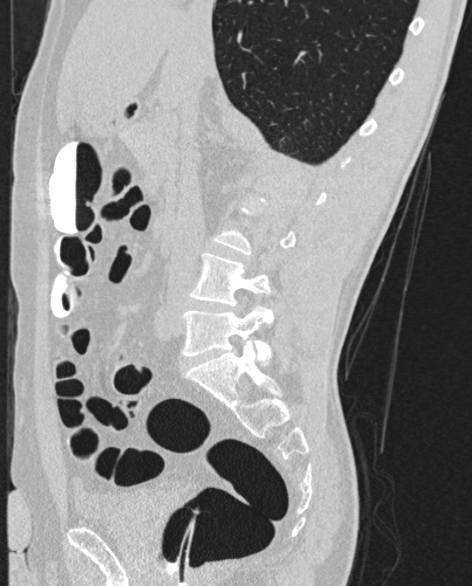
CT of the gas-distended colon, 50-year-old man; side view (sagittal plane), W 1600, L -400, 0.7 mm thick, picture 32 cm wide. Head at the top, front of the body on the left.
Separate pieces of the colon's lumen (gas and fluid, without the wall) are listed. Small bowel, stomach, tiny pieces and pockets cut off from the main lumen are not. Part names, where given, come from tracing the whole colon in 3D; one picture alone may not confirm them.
Pixels: a box is [left, top, right, bottom], an outline [x, y, x, y, ...], a point [x, y].
Patient prone: fluid settles along the front wall.
The plane lies 2 cm right of the midline. 5 separate pieces of colon lumen.
1. Transverse colon: [49, 143, 100, 232]; 3.3 cm wide; fluid fills about 60%, tagged bright, near 980 HU, up to 21 mm deep, fluid at [49, 143, 79, 232].
2. Sigmoid colon: [71, 429, 97, 455]; 1.5 cm wide; gas-filled, no fluid.
3. Sigmoid colon: [96, 448, 163, 486]; 2.2 cm wide; no fluid.
4. Sigmoid colon: [147, 399, 209, 452]; 3.4 cm wide; gas-filled, no fluid.
5. Rectum: outline [225, 440, 256, 449, 277, 471, 287, 496, 284, 515, 268, 519, 273, 536, 264, 548, 245, 556, 205, 560, 192, 566, 190, 550, 201, 511, 198, 505, 191, 507, 192, 515, 179, 549, 174, 560, 169, 560, 163, 553, 167, 524, 173, 513, 202, 491, 222, 490, 241, 503, 250, 504, 208, 459, 209, 450]; 4.1 cm wide; gas-filled, no fluid.